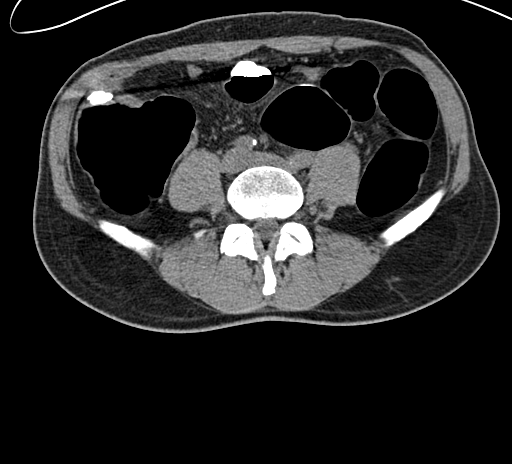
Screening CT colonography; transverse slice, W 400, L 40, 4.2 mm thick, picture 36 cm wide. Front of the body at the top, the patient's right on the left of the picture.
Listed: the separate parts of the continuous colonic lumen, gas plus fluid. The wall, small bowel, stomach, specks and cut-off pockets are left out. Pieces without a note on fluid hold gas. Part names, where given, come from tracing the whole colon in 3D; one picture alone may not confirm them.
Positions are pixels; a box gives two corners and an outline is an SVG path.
Patient prone (face down): fluid settles along the front wall.
Height: at the top of the iliac crests. 6 separate pieces of colon lumen.
Cecum, on the patient's right, at outline M95 92L108 93L120 102V108L131 111L168 97L188 104L193 113L187 140L171 162L159 193H154L134 169V158L145 155L147 150L137 149L138 143L133 141L117 152L121 181L143 200V206L137 210L124 211L110 204L97 184V177L84 166L80 156L79 126L88 121L93 109L91 95Z: 3.8 cm wide, about 5% fluid, tagged (1260 HU), up to 12 mm deep, fluid at x1=91 y1=92 x2=120 y2=108. Transverse colon, near the midline, at x1=226 y1=62 x2=272 y2=101: 2.4 cm wide, about 35% fluid, contrast-tagged, about 2020 HU, up to 11 mm deep, fluid at x1=232 y1=62 x2=269 y2=77. Sigmoid colon, on the patient's left, at x1=263 y1=87 x2=348 y2=148: 4.2 cm wide. Transverse colon, on the patient's left, at x1=328 y1=62 x2=377 y2=119: 2.7 cm wide. Junction of the sigmoid and descending colon, on the patient's left, at x1=357 y1=142 x2=426 y2=214: 3.4 cm wide. Sigmoid colon, on the patient's left, at x1=378 y1=71 x2=435 y2=136: 3.3 cm wide.